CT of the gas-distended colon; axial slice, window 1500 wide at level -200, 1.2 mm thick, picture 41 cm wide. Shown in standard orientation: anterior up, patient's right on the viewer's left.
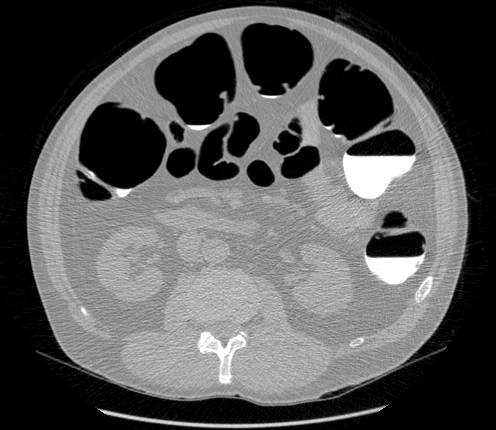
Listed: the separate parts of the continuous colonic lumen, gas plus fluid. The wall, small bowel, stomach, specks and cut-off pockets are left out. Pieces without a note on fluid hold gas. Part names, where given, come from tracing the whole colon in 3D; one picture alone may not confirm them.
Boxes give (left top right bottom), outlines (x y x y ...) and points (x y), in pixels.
Patient supine (face up): fluid settles along the back wall.
The slice lies about 8 cm above the iliac crests. 8 separate pieces of colon lumen.
1. Cecum-ascending junction, on the patient's right: outline (77 171 82 173 86 178 104 188 109 193 110 196 108 198 103 198 101 200 101 203 93 203 92 198 89 198 84 195 80 185 81 182 85 183 86 180 83 177 79 177); 1.4 cm wide; almost all gas.
2. Ascending colon, on the patient's right: (79 103 165 196); 5.9 cm wide; under 5% fluid, tagged (850 HU), up to 8 mm deep, fluid at (115 187 130 196).
3. Transverse colon, near the midline: (155 33 234 124); 5.0 cm wide; gas-filled; some tagged residue lies along the wall.
4. Transverse colon, on the patient's left: (242 23 312 94); 4.8 cm wide; gas-filled; some tagged residue lies along the wall.
5. Transverse colon, on the patient's left: (319 59 392 139); 5.0 cm wide; gas, with bright residue at its wall.
6. Transverse colon, on the patient's left: (346 130 414 198); 4.1 cm wide; 65% of it is fluid, tagged bright, near 890 HU, up to 38 mm deep, fluid at (346 153 414 198).
7. Descending colon, on the patient's left: (366 232 424 283); 3.8 cm wide; about 55% fluid, contrast-tagged, about 890 HU, up to 26 mm deep, fluid at (366 253 423 283).
8. Descending colon, on the patient's left: outline (393 212 400 213 400 215 402 216 401 217 405 219 402 224 400 226 382 226 386 221 384 220 386 216); 1.1 cm wide.